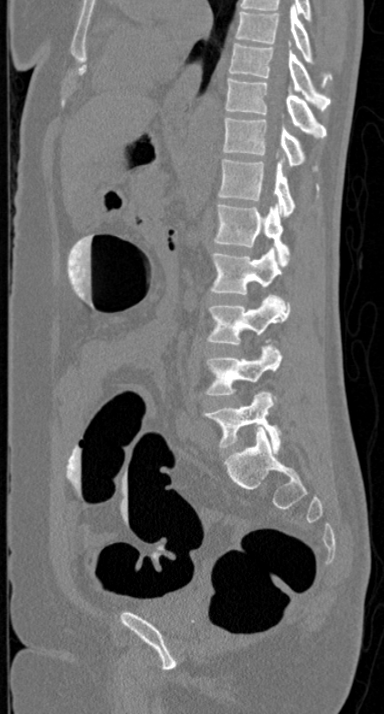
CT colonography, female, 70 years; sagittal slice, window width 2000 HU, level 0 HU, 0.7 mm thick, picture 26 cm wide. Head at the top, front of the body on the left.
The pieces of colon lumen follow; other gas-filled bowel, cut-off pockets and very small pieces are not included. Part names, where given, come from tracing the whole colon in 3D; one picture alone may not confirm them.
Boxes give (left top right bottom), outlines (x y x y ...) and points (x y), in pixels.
Patient prone: fluid settles along the anterior wall.
The plane lies 1 cm left of the midline. 4 separate pieces of colon lumen.
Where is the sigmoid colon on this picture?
Outline (127 391 139 396 144 405 139 429 127 444 121 445 123 460 111 478 113 493 105 500 87 501 76 494 67 477 68 459 95 415 114 397), 3.2 cm wide, fluid fills about 10%, contrast-tagged, about 560 HU, up to 11 mm deep, fluid at (67 445 83 496); outline (147 433 161 436 171 452 173 465 158 468 170 479 163 488 175 491 193 509 202 538 198 547 188 551 193 570 187 583 160 596 138 597 104 588 96 568 101 551 115 543 129 544 138 551 135 572 141 569 146 556 158 573 163 569 162 555 171 561 177 558 166 548 165 536 153 542 144 541 125 523 121 511 123 476 129 471 136 444), 3.5 cm wide, a little fluid, contrast-tagged, about 460 HU, up to 6 mm deep, fluid at (121 474 129 524).
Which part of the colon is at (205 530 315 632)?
Rectum near the sigmoid colon, 4.2 cm wide, a trace of fluid.
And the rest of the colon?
Transverse colon, (67 235 146 311), 4.8 cm wide, 30% of it is fluid, tagged (510 HU), up to 19 mm deep, fluid at (67 235 94 307).